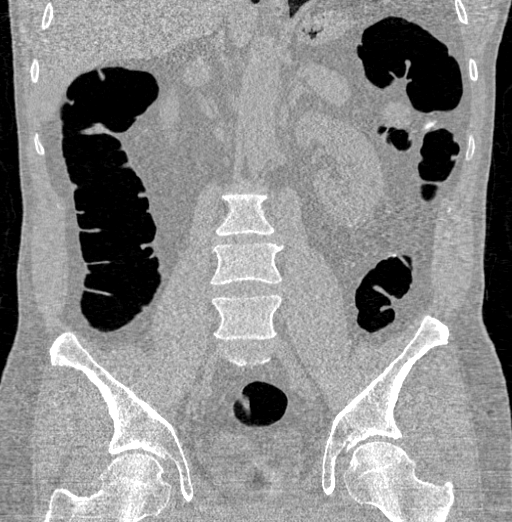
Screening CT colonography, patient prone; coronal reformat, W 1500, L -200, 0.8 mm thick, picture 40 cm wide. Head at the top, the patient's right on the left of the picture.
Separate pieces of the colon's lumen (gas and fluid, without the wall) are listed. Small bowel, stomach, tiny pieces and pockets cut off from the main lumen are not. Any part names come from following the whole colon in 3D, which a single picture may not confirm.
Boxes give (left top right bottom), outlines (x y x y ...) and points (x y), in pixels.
Colon lumen: 6 pieces.
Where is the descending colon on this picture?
On the patient's left, (418 129 458 180), 2.4 cm wide, gas only; on the patient's left, (422 184 435 199), 0.9 cm wide, gas only.
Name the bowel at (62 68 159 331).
Right colic (hepatic) flexure running into the ascending colon, 4.5 cm wide, gas-filled, no fluid.
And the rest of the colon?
Upper rectum or lowest sigmoid colon, near the midline, (235 382 286 425), 2.7 cm wide, filled with gas.
Sigmoid-descending junction, on the patient's left, outline (396 257 410 270 411 279 408 288 397 297 377 284 371 286 374 291 389 300 389 304 379 307 379 312 392 309 393 319 370 332 361 327 357 320 359 309 356 305 356 291 364 277 378 263), 2.5 cm wide, filled with gas.
Splenic flexure, on the patient's left, outline (388 17 418 26 443 44 447 55 456 61 461 94 452 109 424 112 414 107 406 90 412 81 407 78 409 58 403 61 402 76 387 72 393 78 383 87 367 77 358 46 363 45 365 30), 3.9 cm wide, gas-filled, no fluid.